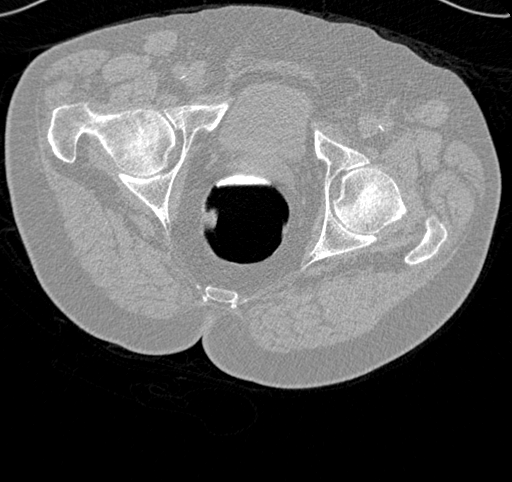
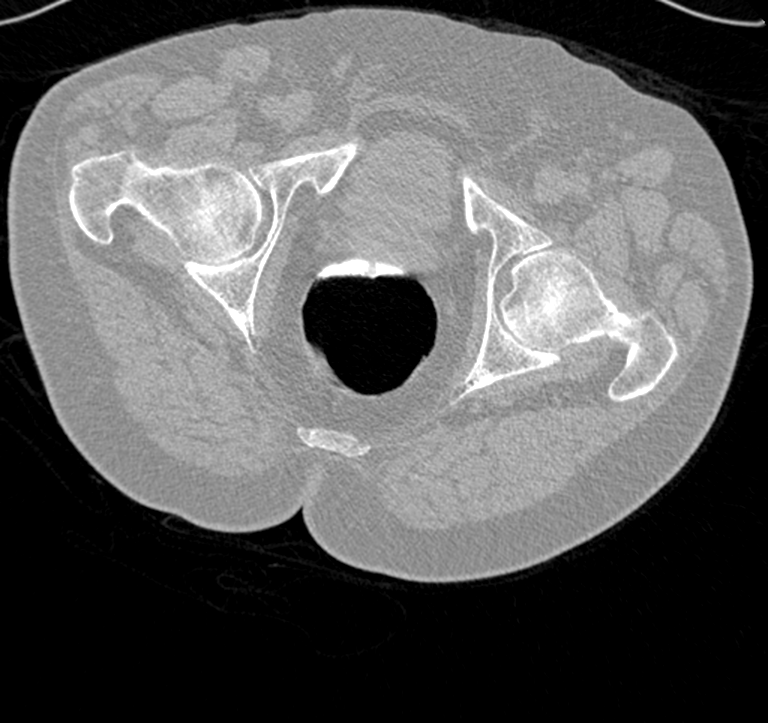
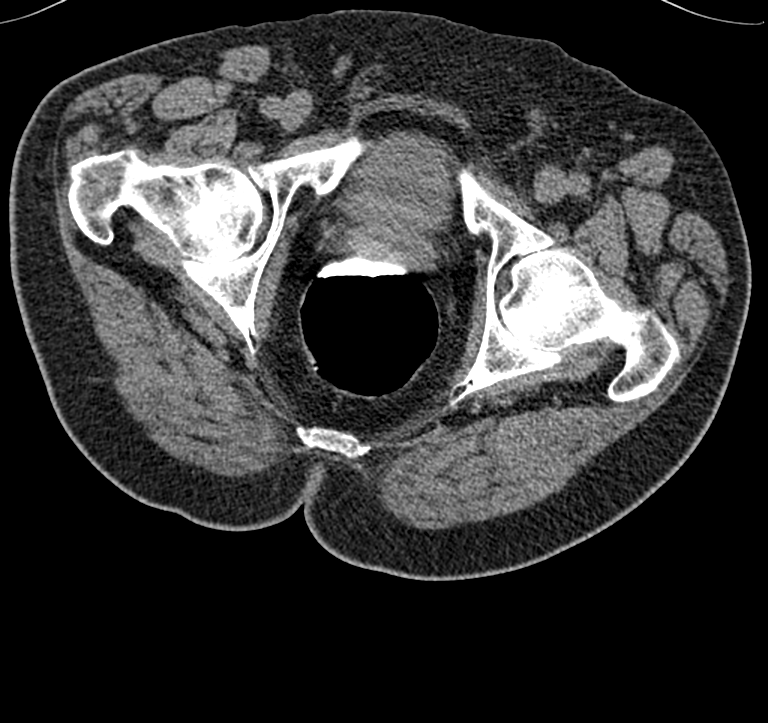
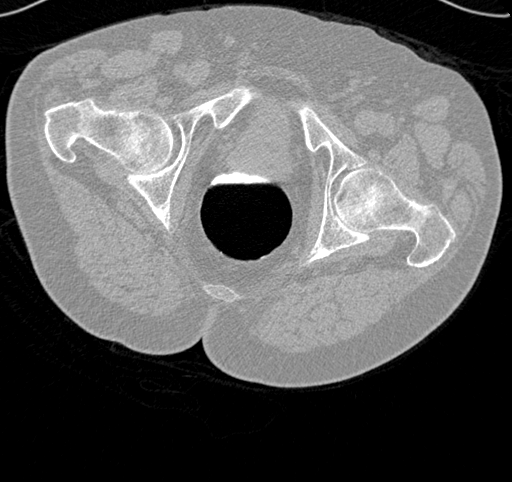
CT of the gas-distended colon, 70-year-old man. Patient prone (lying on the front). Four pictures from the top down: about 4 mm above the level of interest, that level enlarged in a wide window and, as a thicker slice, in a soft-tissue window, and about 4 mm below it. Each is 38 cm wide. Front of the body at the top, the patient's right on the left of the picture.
Level: about 15 cm below the top of the iliac crests.
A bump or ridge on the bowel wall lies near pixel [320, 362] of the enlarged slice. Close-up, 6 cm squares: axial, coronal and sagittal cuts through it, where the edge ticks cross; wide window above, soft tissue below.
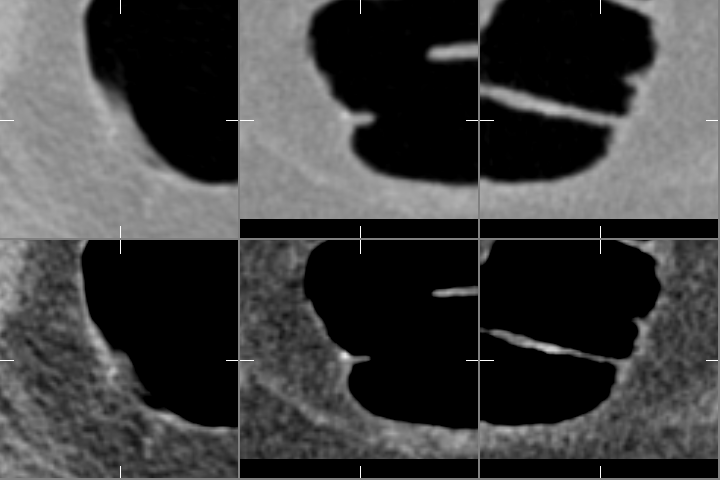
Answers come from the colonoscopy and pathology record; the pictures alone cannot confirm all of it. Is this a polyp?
No polyp was recorded on CT colonography or optical colonoscopy, so a look-alike is likely.